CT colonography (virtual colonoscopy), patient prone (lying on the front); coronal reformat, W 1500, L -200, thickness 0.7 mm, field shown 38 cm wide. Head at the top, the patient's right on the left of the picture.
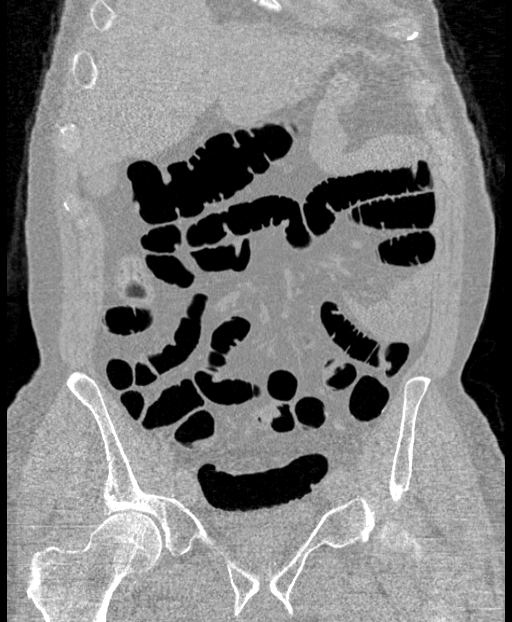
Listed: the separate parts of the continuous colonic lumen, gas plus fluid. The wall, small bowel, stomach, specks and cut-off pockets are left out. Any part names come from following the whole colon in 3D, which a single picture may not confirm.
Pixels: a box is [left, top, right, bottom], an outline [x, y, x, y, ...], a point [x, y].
4 separate pieces of colon lumen.
1. Transverse colon, across the midline: outline [271, 125, 285, 130, 290, 146, 273, 160, 264, 151, 268, 166, 255, 173, 248, 165, 252, 178, 242, 188, 226, 198, 220, 191, 220, 200, 203, 202, 193, 216, 181, 215, 177, 206, 169, 221, 151, 223, 141, 216, 130, 165, 150, 163, 167, 185, 168, 167, 185, 162, 193, 170, 190, 158, 200, 160, 196, 150, 205, 149, 210, 138, 228, 134, 238, 149, 239, 130, 254, 138, 252, 129]; 3.5 cm wide; no fluid.
2. Sigmoid colon, on the patient's right: [175, 411, 213, 442]; 1.9 cm wide; no fluid.
3. Sigmoid colon, across the midline: outline [315, 454, 325, 458, 326, 471, 317, 482, 309, 484, 310, 491, 299, 498, 296, 496, 270, 506, 244, 510, 215, 507, 205, 496, 198, 478, 199, 470, 205, 465, 212, 465, 215, 472, 224, 472, 234, 478, 281, 469, 295, 459]; 2.6 cm wide; filled with gas.
4. Junction of the sigmoid and descending colon, on the patient's left: [350, 376, 388, 420]; 2.6 cm wide; no fluid.